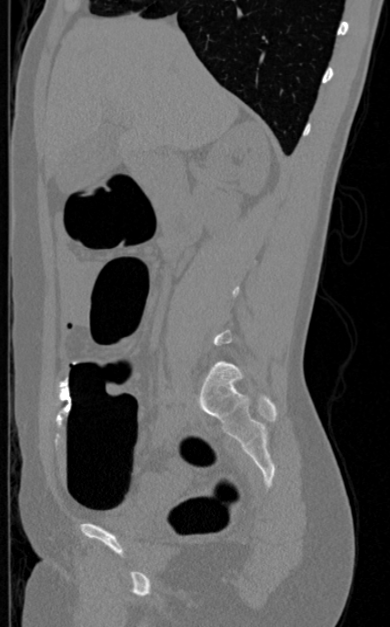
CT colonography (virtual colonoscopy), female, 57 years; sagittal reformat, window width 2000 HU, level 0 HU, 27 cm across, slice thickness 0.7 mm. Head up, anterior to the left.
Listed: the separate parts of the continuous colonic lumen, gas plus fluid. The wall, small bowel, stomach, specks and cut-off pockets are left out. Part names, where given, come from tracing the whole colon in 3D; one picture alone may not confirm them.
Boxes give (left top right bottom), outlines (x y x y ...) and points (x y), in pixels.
Position: prone, as the fluid layers on the anterior side.
The plane lies 4 cm right of the midline. The open lumen of the colon shows in 5 places.
Cecum near the ascending colon at (52 358 137 509): 5.2 cm wide, 15% of it is fluid, about 170 HU, fluid at outline (80 358 85 358 88 360 87 362 77 363 73 365 71 363 69 364 70 370 68 375 68 385 69 386 69 391 71 397 71 408 68 414 67 426 66 427 67 428 66 429 67 484 63 484 61 478 57 474 54 467 55 466 54 454 56 451 56 448 52 440 59 432 58 423 57 422 57 416 62 411 62 409 66 404 60 398 60 395 59 394 60 391 60 383 65 376 64 370 66 369 67 366 72 361 75 361). Transverse colon near the right colic (hepatic) flexure at (64 174 155 248): 3.7 cm wide, gas-filled, no fluid. Sigmoid colon at (90 257 148 344): 3.6 cm wide, no fluid. Rectum at outline (220 484 229 485 236 491 235 500 221 502 225 505 228 515 224 527 215 531 191 532 190 534 178 532 169 521 171 511 189 499 215 498 216 488): 2.4 cm wide, gas only. Upper rectum or lowest sigmoid colon at (181 437 214 466): 1.7 cm wide, no fluid.